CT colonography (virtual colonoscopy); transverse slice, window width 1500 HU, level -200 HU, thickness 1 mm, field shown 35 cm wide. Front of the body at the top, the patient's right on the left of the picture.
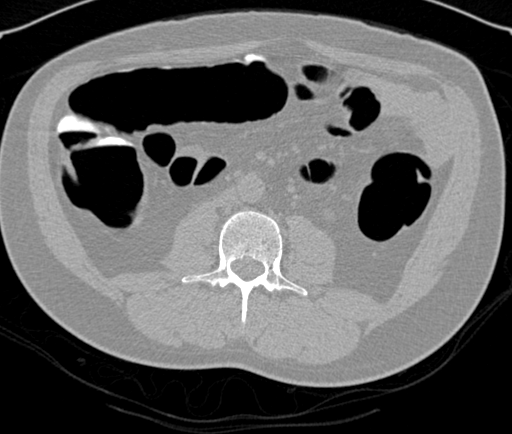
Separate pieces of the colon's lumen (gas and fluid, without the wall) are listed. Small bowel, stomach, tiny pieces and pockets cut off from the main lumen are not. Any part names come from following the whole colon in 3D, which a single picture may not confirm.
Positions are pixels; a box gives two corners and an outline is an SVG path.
The fluid lies against the front wall of the bowel, so the patient is prone (face down).
Height: about 5 cm above the iliac crests. Colon lumen: 4 pieces.
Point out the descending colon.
On the patient's left, x1=358 y1=153 x2=430 y2=240, 3.7 cm wide, gas-filled, no fluid.
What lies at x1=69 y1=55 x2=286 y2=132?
Transverse colon, 4.0 cm wide, a little fluid, tagged (540 HU), up to 8 mm deep, fluid at x1=242 y1=55 x2=264 y2=65.
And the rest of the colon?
Cecum near the ascending colon, on the patient's right, x1=58 y1=116 x2=96 y2=147, 1.8 cm wide, about 60% fluid, tagged (650 HU), up to 13 mm deep, fluid at x1=58 y1=116 x2=96 y2=134.
Cecum-ascending junction, on the patient's right, x1=63 y1=137 x2=142 y2=226, 4.3 cm wide, fluid fills about 5%, tagged (700 HU), up to 8 mm deep, fluid at x1=94 y1=137 x2=129 y2=147.